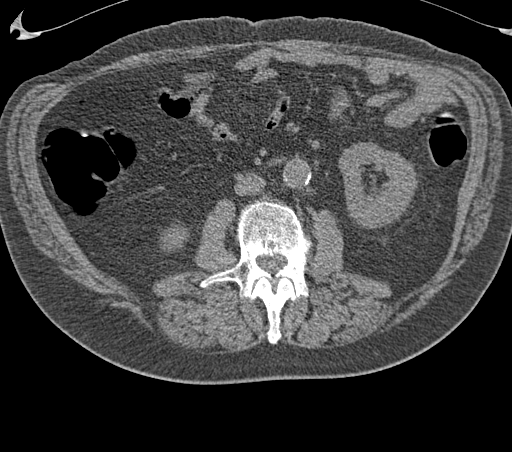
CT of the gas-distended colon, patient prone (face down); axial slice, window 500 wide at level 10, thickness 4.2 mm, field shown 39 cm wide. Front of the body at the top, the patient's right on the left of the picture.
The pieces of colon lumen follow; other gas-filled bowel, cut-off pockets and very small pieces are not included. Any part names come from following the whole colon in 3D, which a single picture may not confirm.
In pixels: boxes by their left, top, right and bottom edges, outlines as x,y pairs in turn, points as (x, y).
Level: about 4 cm above the iliac crests. 3 separate pieces of colon lumen.
1. Colon, on the patient's right: (l=47, t=130, r=118, b=204); 3.2 cm wide; gas-filled, no fluid.
2. Colon, on the patient's right: outline (107,135,115,139,126,139,129,142,132,148,132,152,128,162,124,163,121,160,108,140); 1.3 cm wide; gas-filled, no fluid.
3. Colon, on the patient's left: (l=431, t=127, r=465, b=163); 2.4 cm wide; gas-filled, no fluid.